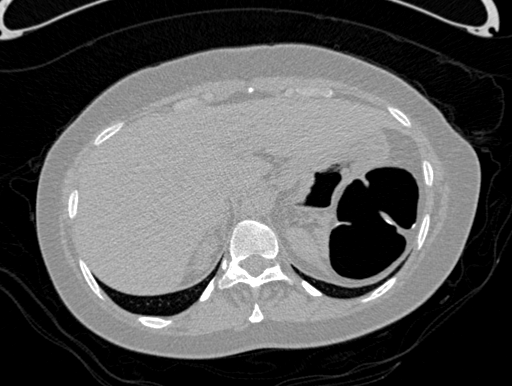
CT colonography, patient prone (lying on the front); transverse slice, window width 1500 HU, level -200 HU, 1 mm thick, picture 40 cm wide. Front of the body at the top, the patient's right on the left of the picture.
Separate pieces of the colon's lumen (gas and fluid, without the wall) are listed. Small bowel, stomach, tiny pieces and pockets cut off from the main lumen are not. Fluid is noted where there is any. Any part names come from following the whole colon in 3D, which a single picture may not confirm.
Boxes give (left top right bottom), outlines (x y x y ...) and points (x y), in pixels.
Height: about 18 cm above the top of the iliac crests. The open lumen of the colon shows in one place.
1. Splenic flexure, on the patient's left: (329 168 417 278); 4.3 cm wide; gas-filled; some tagged residue lies along the wall.
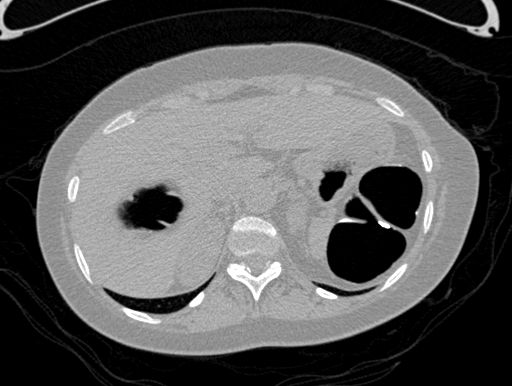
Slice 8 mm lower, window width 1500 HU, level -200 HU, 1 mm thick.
The open lumen of the colon shows in 3 places.
1. Right colic (hepatic) flexure, on the patient's right: outline (157 187 162 188 167 196 176 197 181 203 175 219 171 222 157 219 156 221 164 226 157 229 141 225 135 226 129 219 124 217 128 213 127 207 130 203 138 201 135 195 138 196 141 192); 2.4 cm wide.
2. Descending colon running into the splenic flexure, on the patient's left: outline (354 198 359 199 382 228 400 233 405 241 401 254 385 270 361 282 337 275 331 269 327 254 330 234 337 224 368 222 347 214 347 204); 4.5 cm wide; gas, with bright residue at its wall.
3. Splenic flexure, on the patient's left: (359 167 421 228); 3.9 cm wide.
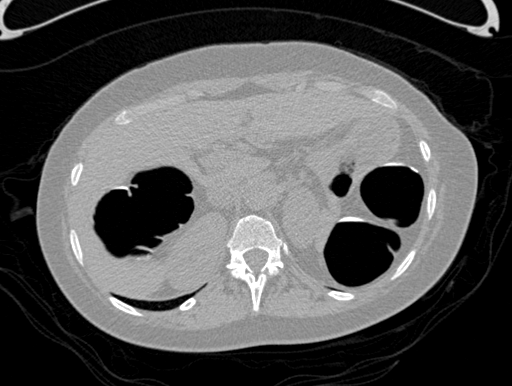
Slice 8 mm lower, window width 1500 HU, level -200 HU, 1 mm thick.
3 separate pieces of colon lumen.
1. Right colic (hepatic) flexure, on the patient's right: (94 167 193 256); 4.2 cm wide; gas, with bright residue at its wall.
2. Descending colon running into the splenic flexure, on the patient's left: (324 222 399 285); 4.8 cm wide; gas, with bright residue at its wall.
3. Splenic flexure, on the patient's left: (360 162 423 226); 4.2 cm wide; under 5% fluid, tagged (400 HU), up to 4 mm deep, fluid at (384 162 402 166).